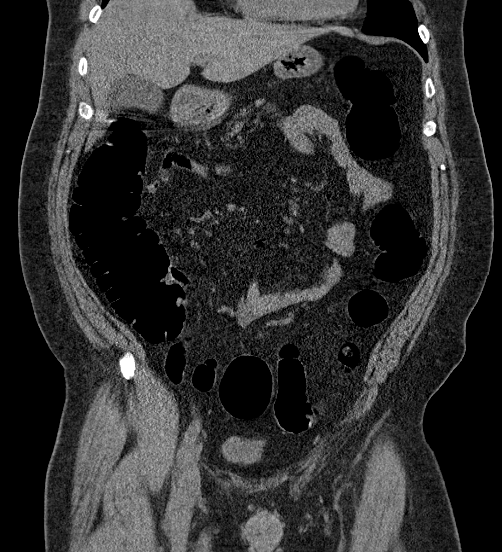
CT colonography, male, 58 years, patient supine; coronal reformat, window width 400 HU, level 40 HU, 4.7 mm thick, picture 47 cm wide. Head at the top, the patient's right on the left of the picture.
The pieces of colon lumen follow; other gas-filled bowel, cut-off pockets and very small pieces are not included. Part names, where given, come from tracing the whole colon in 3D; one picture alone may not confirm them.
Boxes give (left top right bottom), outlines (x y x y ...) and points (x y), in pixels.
The open lumen of the colon shows in 8 places.
1. Stretch from the ascending colon to the cecum, on the patient's right: outline (121 131 136 131 144 152 142 169 135 172 140 188 128 191 139 196 138 205 128 206 133 214 118 219 142 220 135 237 153 232 168 262 157 281 182 291 174 306 182 309 183 319 171 339 164 329 163 339 152 342 134 327 135 316 128 321 118 313 112 304 121 297 110 300 107 292 114 286 103 290 97 280 111 270 93 274 99 259 88 262 84 252 91 247 82 248 76 239 84 233 71 229 72 207 84 205 74 198 84 168 98 149 116 148 104 144); 5.0 cm wide; a trace of fluid.
2. Upper rectum or lowest sigmoid colon, near the midline: (220 357 270 417); 4.6 cm wide; filled with gas.
3. Sigmoid colon, on the patient's left: (275 360 307 432); 2.5 cm wide; filled with gas.
4. Sigmoid colon, on the patient's left: (281 347 294 355); 0.8 cm wide; gas-filled, no fluid.
5. Descending colon near the splenic flexure, on the patient's left: (339 61 399 158); 4.6 cm wide; filled with gas.
6. Sigmoid colon, on the patient's left: (340 357 356 365); 0.5 cm wide; gas only.
7. Sigmoid-descending junction, on the patient's left: (350 292 386 326); 2.9 cm wide; gas-filled, no fluid.
8. Descending colon, on the patient's left: (372 206 424 279); 3.5 cm wide; no fluid.